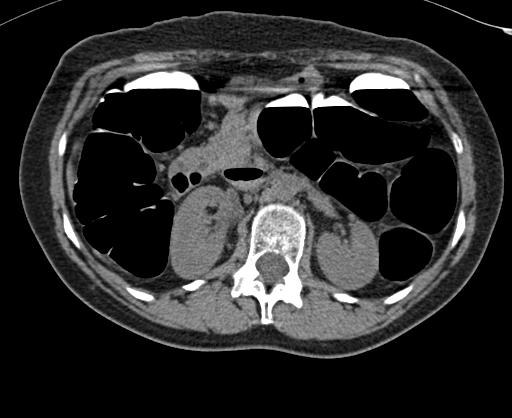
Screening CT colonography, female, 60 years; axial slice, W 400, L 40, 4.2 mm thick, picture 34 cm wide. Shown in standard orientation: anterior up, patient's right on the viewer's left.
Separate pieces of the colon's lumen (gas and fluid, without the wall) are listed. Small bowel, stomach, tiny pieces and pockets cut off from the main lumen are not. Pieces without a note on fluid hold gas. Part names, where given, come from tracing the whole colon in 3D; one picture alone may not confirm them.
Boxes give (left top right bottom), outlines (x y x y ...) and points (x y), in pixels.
The fluid lies against the anterior wall of the bowel, so the patient is prone (face down).
The slice lies about 11 cm above the top of the iliac crests. 8 separate pieces of colon lumen.
1. Colon, on the patient's right: (74 134 172 276); 3.7 cm wide.
2. Colon, on the patient's right: (94 72 198 150); 3.9 cm wide; fluid fills about 20%, tagged (740 HU), up to 16 mm deep, fluid at (109 72 197 95).
3. Colon, on the patient's left: outline (291 95 299 95 309 104 316 96 338 97 371 118 408 131 425 131 426 138 418 149 395 159 355 160 318 134 315 110 309 108 310 129 287 151 275 155 260 135 259 118 268 104); 3.0 cm wide; about 10% fluid, tagged (760 HU), up to 10 mm deep, fluid at (267 95 350 109).
4. Colon, on the patient's left: outline (312 142 320 144 333 157 317 177 312 176 297 166 293 160); 1.8 cm wide.
5. Colon, on the patient's left: outline (338 163 352 168 357 180 370 173 381 178 384 183 385 206 379 217 369 219 362 216 323 187 321 184 323 178); 2.4 cm wide.
6. Colon, on the patient's left: (352 74 425 118); 2.6 cm wide; 35% of it is fluid, tagged bright, near 790 HU, up to 14 mm deep, fluid at (352 74 409 94).
7. Colon, on the patient's left: (381 233 430 278); 2.7 cm wide.
8. Colon, on the patient's left: (392 150 454 231); 3.5 cm wide.